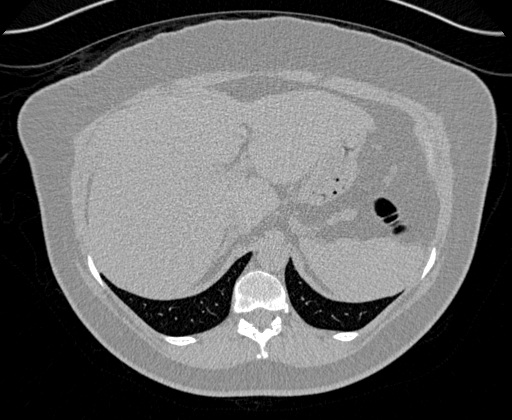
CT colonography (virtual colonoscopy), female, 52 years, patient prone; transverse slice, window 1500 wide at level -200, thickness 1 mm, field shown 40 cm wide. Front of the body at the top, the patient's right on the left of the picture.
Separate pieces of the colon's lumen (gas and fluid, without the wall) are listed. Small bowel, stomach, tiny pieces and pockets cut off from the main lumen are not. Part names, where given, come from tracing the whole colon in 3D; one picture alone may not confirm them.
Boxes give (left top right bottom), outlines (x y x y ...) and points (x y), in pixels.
Height: about 16 cm above the iliac crests. Colon lumen: one piece.
Left colic (splenic) flexure, on the patient's left, at (375 199 395 216): 1.2 cm wide, filled with gas.